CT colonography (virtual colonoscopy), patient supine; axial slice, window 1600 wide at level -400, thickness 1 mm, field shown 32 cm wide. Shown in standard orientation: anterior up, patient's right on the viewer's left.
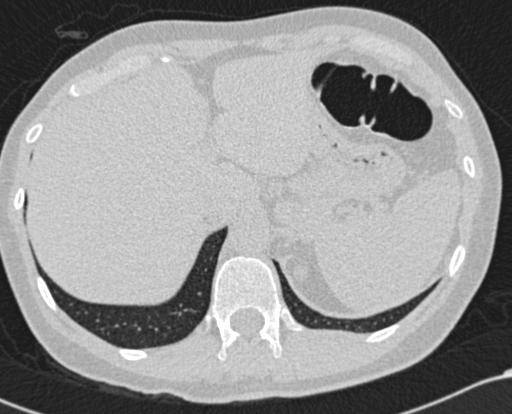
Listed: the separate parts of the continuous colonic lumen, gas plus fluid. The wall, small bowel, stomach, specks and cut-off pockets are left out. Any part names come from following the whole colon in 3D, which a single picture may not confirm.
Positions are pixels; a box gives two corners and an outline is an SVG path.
Height: about 16 cm above the iliac crests. The open lumen of the colon shows in one place.
Splenic flexure, on the patient's left, at outline M325 63L361 68L363 79L371 75V91L376 89L378 76L391 78L390 94L400 84L425 104L431 115L429 128L420 137L407 140L374 130L375 115L367 123L364 113L356 125L341 123L321 100L324 84L315 87L312 82L315 70Z: 2.9 cm wide, no fluid.